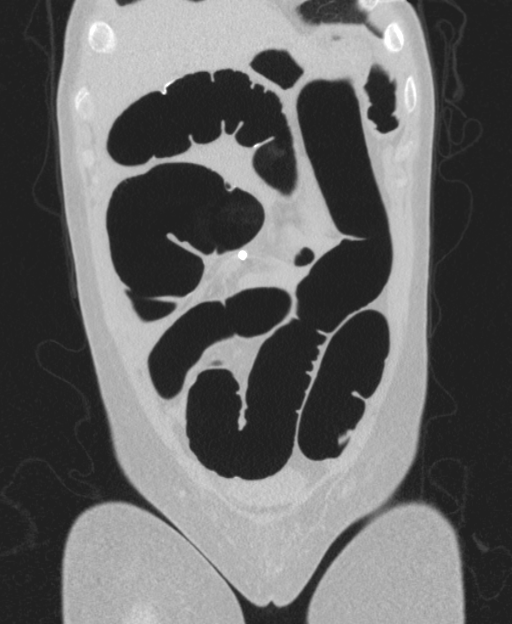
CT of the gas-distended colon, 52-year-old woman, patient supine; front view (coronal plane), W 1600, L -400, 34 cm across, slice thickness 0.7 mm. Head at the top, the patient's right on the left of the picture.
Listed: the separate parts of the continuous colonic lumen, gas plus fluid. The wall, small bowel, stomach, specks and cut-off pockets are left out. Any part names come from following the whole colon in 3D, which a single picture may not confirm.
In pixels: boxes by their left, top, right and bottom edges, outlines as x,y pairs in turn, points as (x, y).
The open lumen of the colon shows in 5 places.
1. Cecum near the ascending colon, on the patient's right: outline (173,163,200,165,217,174,227,192,237,189,253,197,263,218,256,233,241,244,240,252,234,248,219,252,216,246,206,253,168,231,165,236,169,241,201,260,200,278,184,295,148,297,173,304,173,308,159,318,144,319,127,292,131,288,121,279,113,262,107,214,113,193,123,181,146,174,157,165); 4.8 cm wide; gas-filled; some tagged residue lies along the wall.
2. Transverse colon running into the hepatic flexure, on the patient's right: outline (226,69,245,74,250,89,262,86,264,94,270,91,278,99,294,161,293,184,288,191,268,183,254,164,259,148,275,136,252,145,239,143,236,135,244,124,242,119,228,133,222,118,219,134,206,143,198,143,189,133,189,145,173,155,153,153,146,161,134,164,118,162,111,155,108,141,113,125,135,102,151,92,166,95,170,85,189,74,206,72,213,83,214,74); 4.0 cm wide; gas-filled, no fluid.
3. Sigmoid colon, on the patient's right: outline (256,288,276,288,287,294,289,306,282,318,260,334,245,336,233,332,208,344,185,371,178,391,170,397,162,396,152,379,149,358,169,328,199,304,218,302,225,307,227,299); 3.0 cm wide; gas only.
4. Transverse colon near the left colic (splenic) flexure, across the midline: outline (322,80,344,81,357,102,369,166,386,219,389,271,371,301,348,313,332,330,315,330,324,340,315,347,317,353,310,360,311,369,304,371,309,381,299,408,294,410,297,415,292,447,284,464,264,477,227,477,209,469,190,447,190,389,204,371,228,371,238,387,234,392,240,400,236,422,237,430,242,431,247,424,249,377,262,345,279,328,300,319,298,286,318,260,343,240,366,239,338,228,306,149,298,99,307,85); 4.2 cm wide; gas only.
5. Sigmoid colon near the descending colon, on the patient's left: outline (366,310,380,314,387,327,387,353,379,380,367,397,356,389,350,392,363,401,363,410,352,428,338,434,337,444,343,445,339,454,309,458,298,442,302,412,331,339,352,317); 3.9 cm wide; no fluid.